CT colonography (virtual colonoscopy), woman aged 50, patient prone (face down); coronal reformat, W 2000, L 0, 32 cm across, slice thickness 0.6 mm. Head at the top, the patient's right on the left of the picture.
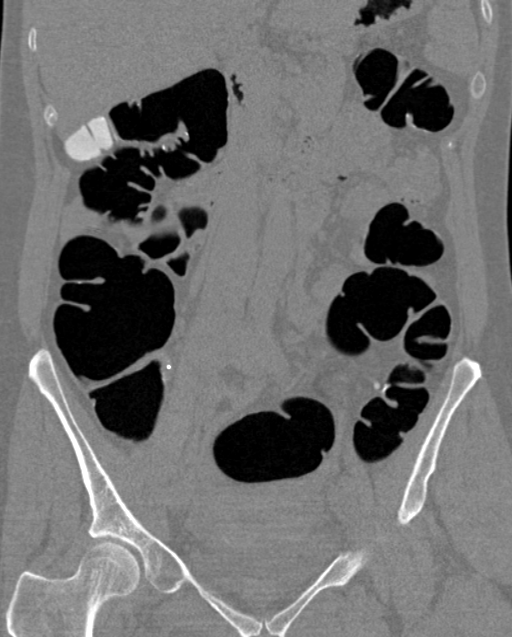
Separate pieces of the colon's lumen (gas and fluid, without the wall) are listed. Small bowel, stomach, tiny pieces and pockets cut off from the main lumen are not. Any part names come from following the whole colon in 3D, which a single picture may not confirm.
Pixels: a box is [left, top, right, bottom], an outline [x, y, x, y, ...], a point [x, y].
The open lumen of the colon shows in 11 places.
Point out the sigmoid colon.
Near the midline, [214, 398, 333, 481], 4.2 cm wide, filled with gas; on the patient's left, outline [384, 267, 419, 278, 435, 297, 418, 311, 409, 305, 400, 330, 385, 340, 371, 335, 362, 322, 356, 322, 367, 338, 367, 346, 358, 352, 340, 349, 328, 333, 333, 301, 339, 295, 344, 297, 347, 278, 359, 272, 369, 276], 3.5 cm wide, gas only; sigmoid colon near the descending colon, on the patient's left, outline [396, 367, 405, 367, 411, 374, 420, 371, 421, 382, 405, 378, 393, 384, 404, 389, 423, 388, 427, 401, 417, 413, 414, 424, 405, 431, 397, 432, 401, 440, 399, 444, 382, 457, 364, 459, 354, 441, 356, 423, 359, 421, 369, 428, 372, 426, 372, 421, 361, 414, 363, 408, 375, 398, 381, 399, 388, 407, 399, 406, 395, 398, 386, 394, 392, 386, 389, 379], 2.0 cm wide, no fluid; on the patient's left, outline [436, 306, 443, 306, 449, 317, 449, 328, 446, 336, 434, 336, 427, 333, 426, 335, 416, 336, 413, 340, 418, 345, 422, 343, 445, 345, 444, 354, 440, 358, 417, 358, 411, 355, 405, 347, 406, 333, 411, 324], 1.7 cm wide, gas-filled, no fluid.
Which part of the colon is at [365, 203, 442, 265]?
Transverse colon, 2.5 cm wide, no fluid.
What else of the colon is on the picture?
Ascending colon near the cecum, on the patient's right, [54, 236, 174, 379], 5.1 cm wide, gas-filled, no fluid.
Hepatic flexure running into the ascending colon, on the patient's right, [65, 117, 115, 160], 2.0 cm wide, fluid-filled, almost no gas, tagged (580 HU).
Transverse colon running into the hepatic flexure, on the patient's right, outline [205, 70, 219, 72, 226, 92, 226, 140, 213, 157, 207, 162, 184, 150, 198, 168, 174, 178, 161, 164, 157, 176, 140, 164, 154, 183, 149, 190, 126, 182, 150, 196, 137, 205, 146, 207, 136, 212, 133, 219, 139, 220, 117, 219, 110, 209, 86, 205, 80, 179, 88, 170, 106, 172, 103, 161, 109, 156, 115, 160, 118, 151, 137, 149, 141, 158, 146, 151, 153, 158, 160, 149, 176, 150, 179, 139, 190, 139, 181, 119, 154, 140, 124, 139, 112, 109, 135, 102, 140, 112, 148, 95], 3.3 cm wide, no fluid.
Cecum near the ascending colon, on the patient's right, outline [151, 362, 157, 362, 162, 385, 151, 430, 144, 438, 138, 439, 108, 429, 96, 411, 97, 399, 90, 393, 144, 369], 3.5 cm wide, filled with gas.
Splenic flexure, on the patient's left, [356, 48, 396, 108], 2.4 cm wide, gas-filled, no fluid.
Splenic flexure, on the patient's left, outline [415, 70, 424, 72, 425, 75, 415, 80, 410, 85, 411, 88, 416, 88, 430, 79, 426, 84, 427, 88, 441, 86, 447, 95, 447, 106, 452, 108, 452, 115, 441, 129, 430, 130, 416, 125, 413, 113, 409, 111, 404, 113, 402, 126, 390, 125, 383, 119, 383, 108], 2.3 cm wide, no fluid.